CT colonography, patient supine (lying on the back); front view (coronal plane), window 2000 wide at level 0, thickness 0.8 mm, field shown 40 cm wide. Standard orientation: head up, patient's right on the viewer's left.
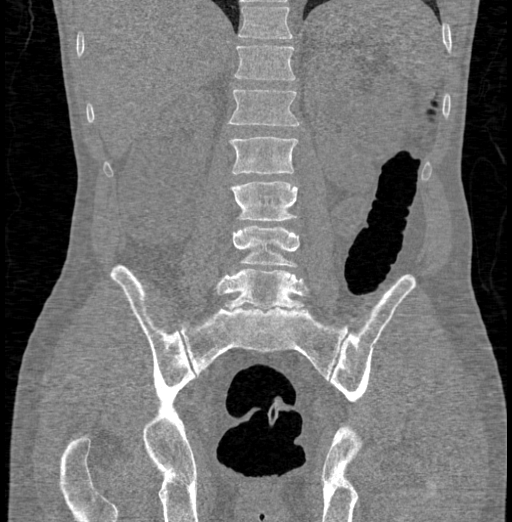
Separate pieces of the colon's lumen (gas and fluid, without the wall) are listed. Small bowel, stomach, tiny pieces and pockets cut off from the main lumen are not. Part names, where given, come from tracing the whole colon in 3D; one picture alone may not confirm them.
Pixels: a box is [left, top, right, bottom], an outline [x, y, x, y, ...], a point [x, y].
The open lumen of the colon shows in 2 places.
1. Rectum, near the midline: [217, 365, 304, 476]; 4.1 cm wide; no fluid.
2. Descending colon near the sigmoid colon, on the patient's left: outline [400, 151, 419, 161, 415, 190, 403, 217, 400, 249, 376, 287, 356, 294, 348, 287, 345, 276, 349, 251, 358, 234, 369, 226, 367, 220, 373, 202, 378, 199, 382, 167]; 3.4 cm wide; no fluid.